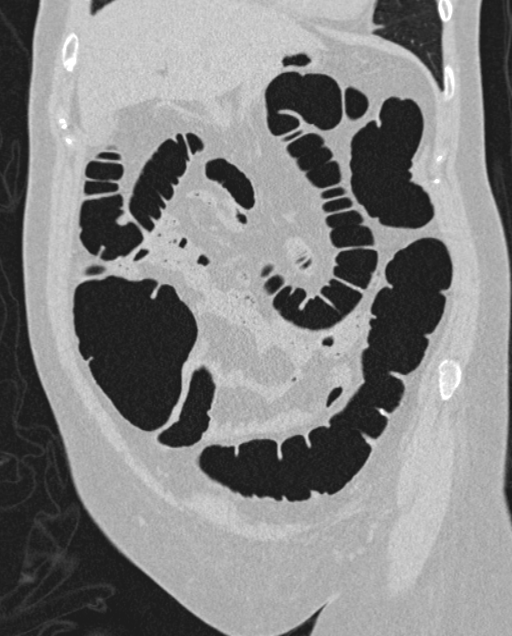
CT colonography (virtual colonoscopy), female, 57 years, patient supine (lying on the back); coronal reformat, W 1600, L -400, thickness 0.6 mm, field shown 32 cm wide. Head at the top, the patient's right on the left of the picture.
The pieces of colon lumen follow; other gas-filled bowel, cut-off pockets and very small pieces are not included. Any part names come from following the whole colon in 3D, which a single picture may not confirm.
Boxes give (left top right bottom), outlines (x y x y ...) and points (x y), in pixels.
Colon lumen: 17 pieces.
1. Cecum, on the patient's right: (74 276 196 430); 5.9 cm wide; gas only.
2. Transverse colon running into the hepatic flexure, on the patient's right: outline (117 195 121 197 121 205 118 207 121 213 114 222 120 227 134 224 142 238 127 254 103 259 101 257 106 247 102 243 96 254 93 254 80 237 83 229 80 224 81 210 85 201); 2.1 cm wide; gas-filled, no fluid.
3. Hepatic flexure, on the patient's right: (85 182 117 194); 0.7 cm wide; gas only.
4. Hepatic flexure, on the patient's right: (86 161 122 179); 1.0 cm wide; no fluid.
5. Transverse colon, on the patient's right: outline (177 134 180 134 184 142 188 159 184 160 185 168 180 176 176 177 177 182 170 183 172 194 169 199 158 195 164 206 158 206 159 217 148 215 153 224 152 228 148 229 130 210 131 198 145 165 167 139 177 143); 2.0 cm wide; no fluid.
6. Transverse colon, on the patient's right: (187 133 202 153); 0.7 cm wide; no fluid.
7. Stretch from the sigmoid colon to the descending colon, on the patient's left: outline (423 238 441 242 449 257 450 282 438 292 444 297 442 313 423 334 427 345 415 368 387 372 400 381 402 392 391 411 374 407 385 424 376 437 360 433 370 451 351 478 333 493 310 489 307 498 291 501 284 494 245 496 203 470 200 457 212 445 233 447 237 457 241 444 272 440 279 461 282 444 293 436 312 446 311 431 328 429 366 382 363 353 370 346 370 321 377 318 372 306 381 289 393 288 387 265); 3.5 cm wide; filled with gas.
8. Transverse colon near the splenic flexure, on the patient's left: (266 72 341 135); 2.9 cm wide; gas-filled, no fluid.
9. Transverse colon, near the midline: (266 276 281 292); 0.7 cm wide; filled with gas.
10. Transverse colon, on the patient's left: outline (332 279 356 290 361 296 348 313 329 327 313 329 303 327 285 318 273 304 277 294 282 289 290 287 289 296 298 288 305 293 297 306 298 310 302 311 310 299 315 297 336 310 334 303 321 292 324 287 331 286); 1.7 cm wide; gas-filled, no fluid.
11. Transverse colon, on the patient's left: outline (306 134 316 134 322 139 320 146 327 148 331 154 326 162 334 161 337 165 339 173 337 182 323 187 315 185 307 176 309 170 300 167 299 157 293 156 288 150 290 143); 1.7 cm wide; no fluid.
12. Transverse colon, on the patient's left: (322 188 342 197); 0.5 cm wide; gas only.
13. Transverse colon, on the patient's left: (323 198 350 210); 0.6 cm wide; gas only.
14. Transverse colon, on the patient's left: (327 211 372 246); 1.7 cm wide; filled with gas.
15. Transverse colon, on the patient's left: (334 248 376 288); 2.0 cm wide; gas only.
16. Splenic flexure, on the patient's left: (346 88 367 118); 1.3 cm wide; gas only.
17. Descending colon running into the splenic flexure, on the patient's left: (350 97 432 227); 3.7 cm wide; filled with gas.